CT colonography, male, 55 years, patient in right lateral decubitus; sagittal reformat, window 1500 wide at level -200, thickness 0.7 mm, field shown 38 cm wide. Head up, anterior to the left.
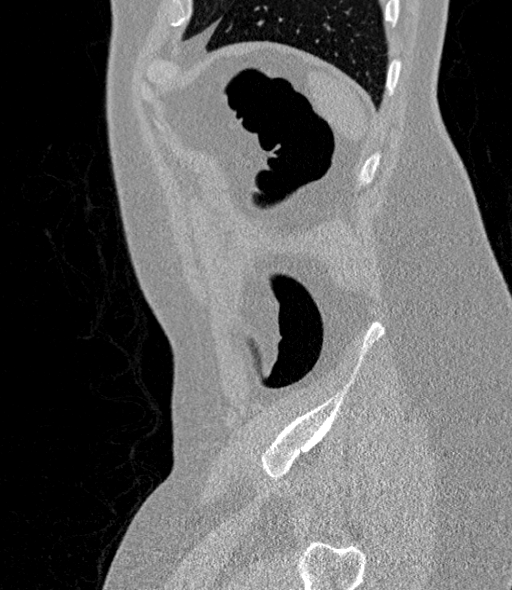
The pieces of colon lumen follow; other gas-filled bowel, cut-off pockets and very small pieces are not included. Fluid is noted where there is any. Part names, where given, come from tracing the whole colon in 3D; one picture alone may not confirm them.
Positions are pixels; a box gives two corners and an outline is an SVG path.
The plane lies 12 cm left of the midline. The open lumen of the colon shows in 2 places.
1. Descending colon running into the splenic flexure: outline M251 68L268 78L289 82L327 123L334 145L330 166L320 178L264 207L254 202L253 195L261 193L256 176L261 170L270 169L268 157H277L274 152L281 145L278 142L270 150L263 149L258 134L248 131L242 124L243 118L236 117L225 92L240 71Z; 4.3 cm wide.
2. Descending colon near the sigmoid colon: outline M280 274L296 280L309 293L321 318L322 342L316 361L303 377L287 385L269 387L262 380L271 373L282 338L278 318L280 303L270 279Z; 3.2 cm wide.